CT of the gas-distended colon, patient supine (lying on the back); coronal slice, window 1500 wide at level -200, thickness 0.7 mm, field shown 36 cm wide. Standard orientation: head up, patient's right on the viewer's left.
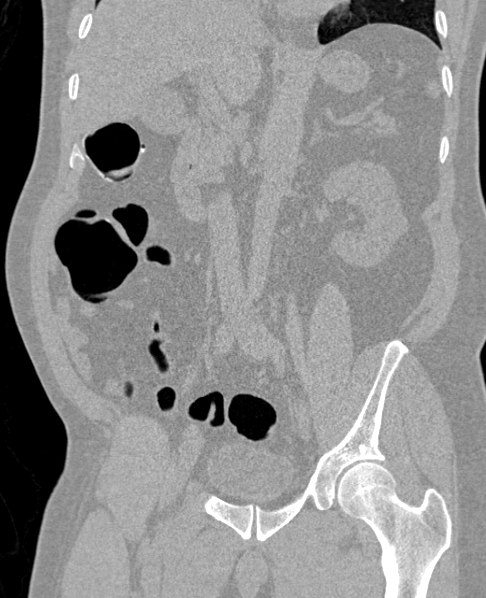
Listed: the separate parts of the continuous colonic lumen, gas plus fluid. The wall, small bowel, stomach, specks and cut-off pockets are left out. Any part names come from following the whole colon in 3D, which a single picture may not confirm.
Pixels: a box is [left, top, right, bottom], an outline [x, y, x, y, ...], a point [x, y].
5 separate pieces of colon lumen.
1. Upper cecum or lowest ascending colon, on the patient's right: [55, 220, 136, 302]; 4.5 cm wide; gas-filled, no fluid.
2. Upper cecum or lowest ascending colon, on the patient's right: [77, 211, 95, 216]; 0.4 cm wide; no fluid.
3. Hepatic flexure, on the patient's right: [86, 123, 139, 171]; 3.3 cm wide; gas, with bright residue at its wall.
4. Cecum, on the patient's right: outline [128, 204, 137, 205, 143, 209, 147, 218, 144, 235, 136, 245, 128, 236, 123, 225, 113, 215, 114, 210, 122, 208, 125, 209]; 1.9 cm wide; gas only.
5. Rectosigmoid region, near the midline: [229, 395, 275, 439]; 2.8 cm wide; no fluid.